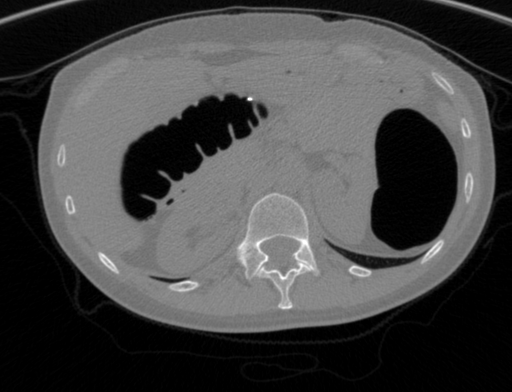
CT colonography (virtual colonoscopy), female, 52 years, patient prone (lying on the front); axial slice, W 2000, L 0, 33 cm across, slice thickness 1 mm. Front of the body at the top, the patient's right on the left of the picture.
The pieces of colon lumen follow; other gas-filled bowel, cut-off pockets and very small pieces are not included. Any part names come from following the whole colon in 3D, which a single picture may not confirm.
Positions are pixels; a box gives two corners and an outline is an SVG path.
Height: about 13 cm above the iliac crests. The open lumen of the colon shows in 2 places.
1. Transverse colon running into the right colic (hepatic) flexure, on the patient's right: outline M231 95L250 103L257 122L254 125L249 118L246 120L249 133L236 137L232 123L228 122L230 142L224 148L217 145L212 154H206L195 142L201 157L197 167L189 172L184 170L178 179L158 169L157 173L169 183L166 193L161 197L140 193V197L154 203V210L143 218L131 214L124 202L122 182L130 147L156 128L167 126L173 119L181 120L189 107H197L210 97L221 102Z; 3.0 cm wide; filled with gas.
2. Left colic (splenic) flexure, on the patient's left: x1=372 y1=109 x2=456 y2=249; 5.0 cm wide; gas only.